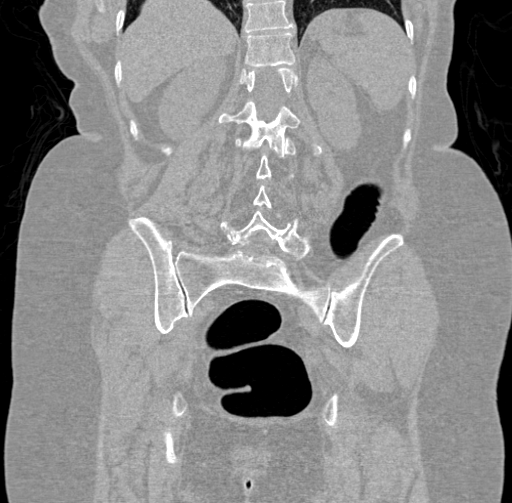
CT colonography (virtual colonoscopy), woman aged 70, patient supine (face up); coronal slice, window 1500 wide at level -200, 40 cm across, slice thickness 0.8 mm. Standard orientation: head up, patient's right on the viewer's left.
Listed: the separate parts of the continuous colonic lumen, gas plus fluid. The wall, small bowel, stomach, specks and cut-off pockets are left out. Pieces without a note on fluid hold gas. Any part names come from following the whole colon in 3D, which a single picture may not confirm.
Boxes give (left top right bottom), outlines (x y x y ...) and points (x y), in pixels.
3 separate pieces of colon lumen.
Loop of colon, near the midline, at (207 300 280 348): 3.2 cm wide. Loop of colon, across the midline, at (209 345 311 416): 4.5 cm wide. Loop of colon, on the patient's left, at outline (361 185 377 187 379 195 376 198 378 204 375 206 374 218 357 241 356 247 348 254 339 255 331 245 331 229 343 212 347 197): 2.4 cm wide.